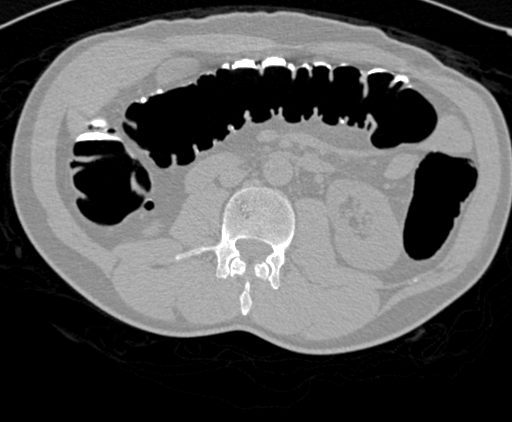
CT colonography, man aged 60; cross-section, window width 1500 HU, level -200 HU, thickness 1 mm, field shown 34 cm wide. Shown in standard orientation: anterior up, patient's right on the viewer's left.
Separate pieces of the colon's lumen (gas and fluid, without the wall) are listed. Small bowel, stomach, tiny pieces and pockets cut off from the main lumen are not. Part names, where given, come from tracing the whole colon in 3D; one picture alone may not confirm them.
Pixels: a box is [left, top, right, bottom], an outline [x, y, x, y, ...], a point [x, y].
Patient prone (face down): fluid settles along the front wall.
The slice lies about 4 cm above the top of the iliac crests. 3 separate pieces of colon lumen.
Ascending colon near the cecum, on the patient's right, at outline [93, 132, 116, 137, 132, 163, 137, 161, 145, 170, 149, 181, 147, 190, 138, 182, 136, 172, 130, 172, 130, 190, 142, 201, 111, 224, 88, 218, 77, 203, 78, 199, 88, 198, 74, 182, 74, 176, 85, 167, 72, 167, 71, 163, 90, 163, 106, 156, 74, 153, 77, 138]: 3.1 cm wide, 5% of it is fluid, tagged bright, near 1560 HU, up to 7 mm deep, fluid at [77, 132, 117, 142]. Transverse colon near the right colic (hepatic) flexure, across the midline, at outline [268, 57, 291, 64, 292, 81, 304, 63, 328, 64, 329, 82, 342, 64, 353, 67, 363, 99, 369, 75, 390, 74, 388, 88, 405, 76, 434, 110, 434, 127, 418, 141, 378, 147, 371, 140, 378, 123, 370, 112, 360, 127, 357, 121, 348, 124, 348, 115, 327, 123, 316, 105, 308, 118, 302, 113, 292, 122, 281, 105, 257, 122, 245, 109, 240, 127, 228, 123, 228, 132, 214, 137, 208, 148, 193, 143, 188, 163, 179, 164, 172, 152, 165, 167, 125, 131, 124, 123, 138, 127, 126, 116, 128, 108, 144, 104, 157, 90, 196, 86, 224, 64, 243, 59, 260, 64]: 4.0 cm wide, about 5% fluid, contrast-tagged, about 1170 HU, up to 11 mm deep, fluid at [222, 57, 292, 72], [299, 62, 330, 70] and [395, 76, 412, 89]. Descending colon, on the patient's left, at outline [430, 153, 466, 159, 475, 169, 476, 178, 472, 189, 459, 201, 458, 213, 452, 218, 452, 226, 440, 246, 430, 256, 416, 259, 406, 251, 404, 229, 414, 196, 416, 171]: 3.5 cm wide, gas-filled, no fluid.
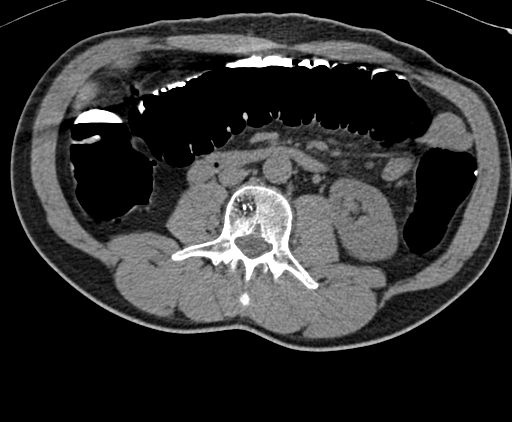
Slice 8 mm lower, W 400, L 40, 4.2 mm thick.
Colon lumen: 4 pieces.
Stretch from the ascending colon to the cecum, on the patient's right, at [72, 109, 151, 216]: 4.0 cm wide, fluid fills about 10%, contrast-tagged, about 1650 HU, up to 11 mm deep, fluid at [75, 109, 120, 125]. Transverse colon, across the midline, at outline [272, 56, 294, 64, 325, 61, 330, 73, 352, 66, 368, 73, 370, 84, 377, 74, 393, 75, 414, 96, 405, 135, 390, 141, 374, 137, 372, 124, 364, 132, 351, 130, 349, 121, 326, 126, 315, 110, 307, 122, 300, 116, 299, 123, 289, 124, 280, 108, 275, 116, 269, 109, 270, 119, 253, 125, 244, 109, 239, 131, 226, 124, 229, 135, 220, 145, 210, 137, 207, 152, 196, 153, 188, 141, 192, 159, 173, 164, 165, 149, 157, 153, 137, 132, 132, 111, 143, 119, 144, 101, 153, 92, 180, 82, 185, 86, 230, 63]: 4.0 cm wide, 5% of it is fluid, tagged bright, near 1040 HU, up to 10 mm deep, fluid at [226, 56, 329, 70] and [152, 82, 184, 97]. Descending colon, on the patient's left, at outline [432, 151, 465, 155, 460, 159, 468, 171, 472, 169, 473, 179, 463, 197, 452, 206, 438, 239, 425, 249, 416, 249, 408, 243, 405, 230, 410, 218, 420, 214, 417, 207, 423, 203, 419, 199, 422, 190, 418, 170]: 3.3 cm wide, filled with gas. Transverse colon, on the patient's left, at [414, 101, 428, 134]: 0.8 cm wide, no fluid.
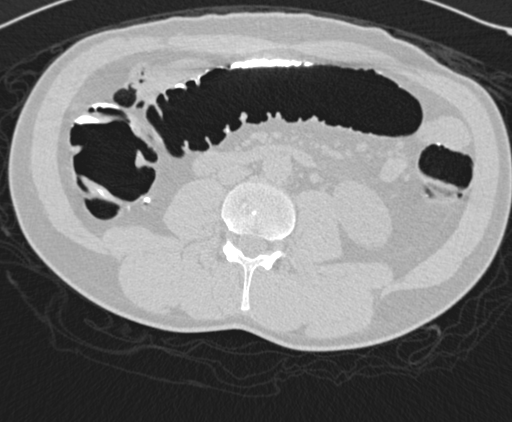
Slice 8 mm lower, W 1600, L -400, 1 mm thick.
Colon lumen: 5 pieces.
Cecum near the ascending colon, on the patient's right, at outline [85, 115, 99, 124, 124, 121, 133, 135, 155, 154, 156, 159, 151, 161, 140, 149, 135, 150, 134, 166, 151, 168, 154, 172, 145, 192, 127, 200, 76, 172, 74, 156, 83, 146, 71, 143, 71, 130, 75, 120]: 3.5 cm wide, fluid fills about 5%, tagged (1090 HU), up to 7 mm deep, fluid at [75, 115, 98, 124]. Ascending colon near the cecum, on the patient's right, at [85, 199, 118, 218]: 1.1 cm wide, filled with gas. Cecum, on the patient's right, at [89, 103, 123, 116]: 0.7 cm wide, 45% of it is fluid, contrast-tagged, about 690 HU, up to 5 mm deep, fluid at [92, 103, 116, 109]. Transverse colon, across the midline, at outline [252, 59, 308, 62, 312, 68, 373, 70, 418, 102, 420, 122, 411, 133, 387, 135, 328, 124, 315, 114, 304, 120, 299, 116, 288, 121, 278, 110, 274, 116, 267, 111, 265, 120, 250, 122, 242, 110, 239, 126, 232, 130, 226, 123, 222, 129, 224, 136, 217, 143, 205, 135, 208, 147, 191, 149, 184, 139, 181, 155, 172, 154, 147, 117, 152, 106, 163, 118, 158, 96, 161, 94, 167, 102, 166, 91, 172, 85, 183, 84, 185, 91, 186, 83, 193, 81, 198, 87, 201, 77, 212, 70, 230, 71, 233, 63]: 3.9 cm wide, about 5% fluid, tagged (1150 HU), up to 8 mm deep, fluid at [231, 59, 311, 70] and [171, 84, 184, 89]. Descending colon, on the patient's left, at [419, 145, 471, 186]: 2.0 cm wide, no fluid.